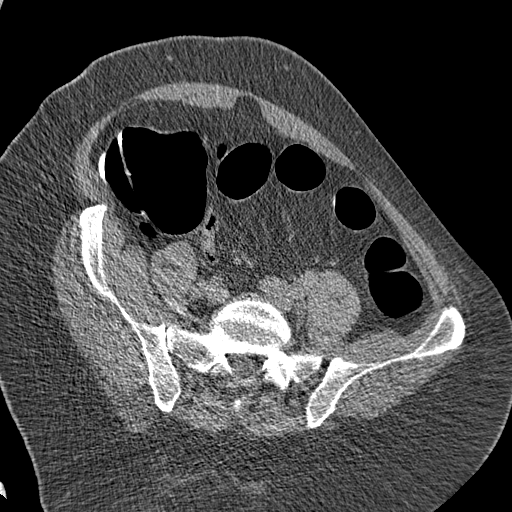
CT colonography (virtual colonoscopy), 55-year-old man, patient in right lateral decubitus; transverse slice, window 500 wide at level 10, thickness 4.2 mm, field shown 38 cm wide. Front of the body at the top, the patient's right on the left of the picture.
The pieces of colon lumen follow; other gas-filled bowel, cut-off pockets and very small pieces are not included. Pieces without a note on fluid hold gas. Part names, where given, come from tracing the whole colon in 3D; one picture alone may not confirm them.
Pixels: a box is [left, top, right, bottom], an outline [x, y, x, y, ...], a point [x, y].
Level: about 5 cm below the top of the iliac crests. 6 separate pieces of colon lumen.
| Part | Side | Place | Width | Content |
| --- | --- | --- | --- | --- |
| cecum | on the patient's right | [100, 128, 206, 233] | 5.3 cm | under 5% fluid, contrast-tagged, about 910 HU, up to 4 mm deep, fluid at [100, 163, 104, 176] |
| sigmoid colon | near the midline | [217, 144, 270, 198] | 3.3 cm | gas |
| sigmoid colon | on the patient's left | [276, 145, 324, 189] | 3.1 cm | gas |
| sigmoid colon | on the patient's left | [336, 188, 374, 228] | 2.6 cm | gas |
| sigmoid-descending junction | on the patient's left | [365, 238, 404, 271] | 2.2 cm | gas |
| sigmoid-descending junction | on the patient's left | [370, 272, 421, 315] | 3.1 cm | gas |